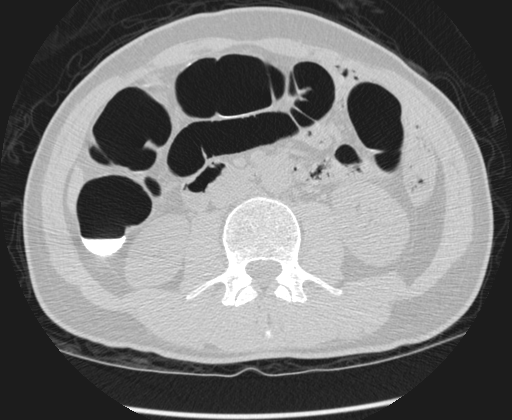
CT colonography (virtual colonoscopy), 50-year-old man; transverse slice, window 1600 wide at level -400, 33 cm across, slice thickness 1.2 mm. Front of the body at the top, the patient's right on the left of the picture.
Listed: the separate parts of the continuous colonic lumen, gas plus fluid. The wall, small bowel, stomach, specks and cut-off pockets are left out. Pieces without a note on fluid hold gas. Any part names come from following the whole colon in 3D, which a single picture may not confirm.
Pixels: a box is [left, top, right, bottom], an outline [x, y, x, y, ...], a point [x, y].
Patient supine: fluid settles along the posterior wall.
Height: about 4 cm above the iliac crests. Colon lumen: 5 pieces.
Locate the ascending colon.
On the patient's right, [77, 176, 150, 255], 3.6 cm wide, fluid fills about 15%, contrast-tagged, about 1270 HU, up to 14 mm deep, fluid at [82, 235, 124, 255]; on the patient's right, [146, 178, 159, 194], 0.6 cm wide.
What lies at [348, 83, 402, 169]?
Descending colon, 3.2 cm wide.
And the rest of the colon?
Transverse colon, on the patient's right, [90, 88, 170, 169], 3.5 cm wide.
Transverse colon, near the midline, [176, 55, 283, 117], 3.8 cm wide.